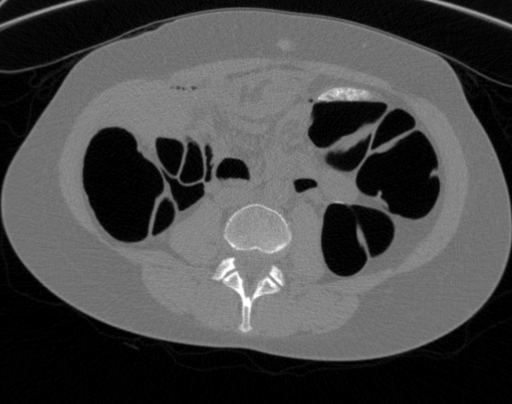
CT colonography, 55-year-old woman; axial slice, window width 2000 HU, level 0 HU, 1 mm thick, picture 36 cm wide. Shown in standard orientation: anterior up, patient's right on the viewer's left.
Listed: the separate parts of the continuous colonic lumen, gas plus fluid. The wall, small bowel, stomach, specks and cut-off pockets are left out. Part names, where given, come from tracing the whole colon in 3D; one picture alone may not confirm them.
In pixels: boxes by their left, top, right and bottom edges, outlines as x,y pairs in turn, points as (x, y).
Patient prone: fluid settles along the front wall.
The slice lies about 4 cm above the top of the iliac crests. 7 separate pieces of colon lumen.
1. Loop of colon, on the patient's right: (l=83, t=119, r=162, b=240); 4.9 cm wide; fluid fills about 5%, untagged (0 HU), up to 11 mm deep, fluid at (l=101, t=119, r=134, b=134).
2. Loop of colon, on the patient's right: outline (165,199,171,204,173,209,172,218,168,225,160,231,153,233,158,209); 1.1 cm wide; gas only.
3. Loop of colon, on the patient's left: outline (335,87,368,91,380,97,385,108,374,120,364,121,355,130,339,136,328,145,319,146,309,135,315,118,314,106,322,92); 3.4 cm wide; about 25% fluid, tagged (360 HU), up to 12 mm deep, fluid at (l=316, t=87, r=382, b=103).
4. Loop of colon, on the patient's left: (l=322, t=204, r=393, b=275); 2.6 cm wide; no fluid.
5. Loop of colon, on the patient's left: outline (369,136,365,152,362,158,353,168,343,169,328,161,328,157,330,154,341,155,346,153,359,143,364,142); 1.2 cm wide; gas-filled, no fluid.
6. Loop of colon, on the patient's left: (l=357, t=132, r=438, b=217); 3.7 cm wide; filled with gas.
7. Loop of colon, on the patient's left: outline (394,110,401,110,408,114,413,119,413,126,372,148,379,126,385,117); 1.6 cm wide; gas only.
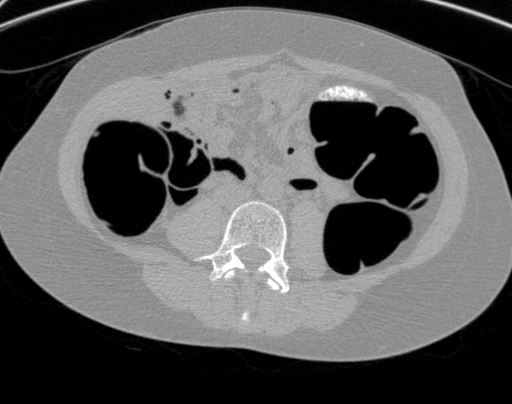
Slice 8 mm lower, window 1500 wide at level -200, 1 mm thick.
The open lumen of the colon shows in 3 places.
1. Loop of colon, on the patient's right: (l=83, t=110, r=168, b=235); 4.2 cm wide; fluid fills about 5%, untagged (0 HU), up to 13 mm deep, fluid at (l=104, t=110, r=152, b=128).
2. Loop of colon, on the patient's left: outline (338,85,368,94,373,99,376,117,390,103,390,107,415,119,416,125,408,134,423,134,435,156,437,179,431,190,420,191,404,207,384,197,358,193,355,179,376,157,375,152,369,152,348,178,329,174,321,167,315,151,329,142,318,141,313,134,310,113,315,97); 4.3 cm wide; about 10% fluid, tagged bright, near 340 HU, up to 13 mm deep, fluid at (l=314, t=85, r=373, b=103).
3. Loop of colon, on the patient's left: (l=324, t=202, r=410, b=273); 4.1 cm wide; filled with gas.
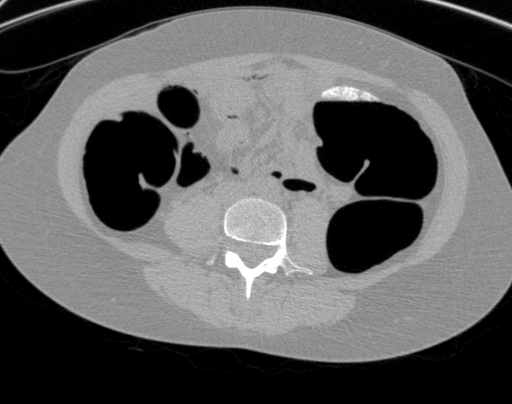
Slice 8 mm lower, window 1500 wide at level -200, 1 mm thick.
Colon lumen: 4 pieces.
1. Loop of colon, on the patient's right: (l=84, t=106, r=176, b=230); 4.5 cm wide; a little fluid, not tagged, about -10 HU, up to 11 mm deep, fluid at (l=106, t=106, r=138, b=121).
2. Loop of colon, on the patient's right: (l=158, t=83, r=198, b=127); 2.4 cm wide; almost all gas.
3. Loop of colon, on the patient's left: (l=314, t=86, r=436, b=198); 5.0 cm wide; 10% of it is fluid, tagged (320 HU), up to 13 mm deep, fluid at (l=315, t=86, r=388, b=103).
4. Loop of colon, on the patient's left: (l=327, t=200, r=421, b=272); 4.6 cm wide; gas only.